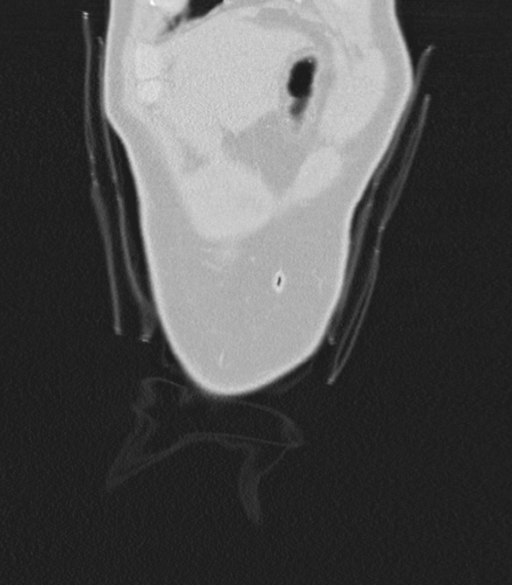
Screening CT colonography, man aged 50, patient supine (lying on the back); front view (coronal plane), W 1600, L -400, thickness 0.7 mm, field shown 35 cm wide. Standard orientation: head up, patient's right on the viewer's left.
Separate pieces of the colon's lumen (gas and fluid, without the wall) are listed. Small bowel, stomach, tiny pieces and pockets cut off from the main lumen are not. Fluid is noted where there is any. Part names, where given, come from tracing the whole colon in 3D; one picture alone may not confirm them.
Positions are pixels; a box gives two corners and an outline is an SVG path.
Colon lumen: one piece.
1. Transverse colon, on the patient's left: x1=289 y1=61 x2=312 y2=97; 1.3 cm wide.